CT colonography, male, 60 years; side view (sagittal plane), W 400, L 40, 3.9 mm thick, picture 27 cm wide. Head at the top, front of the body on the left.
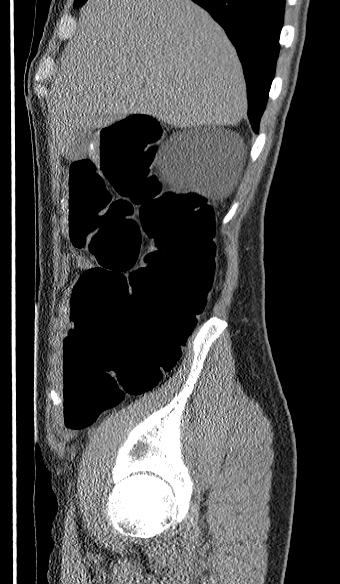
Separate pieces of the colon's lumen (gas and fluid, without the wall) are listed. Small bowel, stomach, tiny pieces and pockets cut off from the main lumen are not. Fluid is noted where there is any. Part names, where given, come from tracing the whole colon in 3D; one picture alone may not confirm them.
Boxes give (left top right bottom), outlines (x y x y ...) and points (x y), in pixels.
Position: prone (lying on the front), as the fluid layers on the front side.
The plane lies 10 cm right of the midline. Colon lumen: 4 pieces.
Stretch from the ascending colon to the cecum at outline (168 195 203 199 202 204 191 209 194 213 205 206 212 210 213 269 204 303 193 315 195 322 178 345 175 361 169 369 157 367 161 375 151 387 128 391 115 369 104 369 102 373 122 393 119 400 83 426 61 426 50 409 47 359 50 337 62 322 65 292 73 291 88 270 99 268 121 275 127 294 132 296 130 274 151 264 145 260 149 254 169 251 159 247 156 237 149 236 144 229 141 207): 6.4 cm wide, 10% of it is fluid, untagged (60 HU), fluid at (47 290 75 425). Transverse colon at outline (84 160 92 164 87 171 101 179 109 196 95 213 98 218 118 201 131 206 131 211 120 214 135 225 139 234 137 254 129 267 105 266 90 250 102 221 84 235 81 246 64 233 59 187 71 165): 3.5 cm wide, about 10% fluid, untagged (60 HU), up to 9 mm deep, fluid at (59 170 70 235). Right colic (hepatic) flexure running into the ascending colon at outline (133 116 153 119 160 133 142 145 140 150 145 155 152 149 152 158 132 191 123 195 105 173 101 160 96 161 93 157 94 140 103 129): 3.5 cm wide, 5% of it is fluid, not tagged, about 60 HU, up to 7 mm deep, fluid at (93 133 101 161). Ascending colon near the right colic (hepatic) flexure at outline (151 177 154 178 158 184 158 192 155 195 140 202 134 201 133 198 140 189 141 185): 1.4 cm wide.